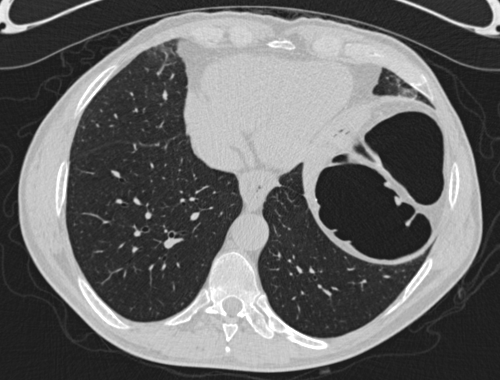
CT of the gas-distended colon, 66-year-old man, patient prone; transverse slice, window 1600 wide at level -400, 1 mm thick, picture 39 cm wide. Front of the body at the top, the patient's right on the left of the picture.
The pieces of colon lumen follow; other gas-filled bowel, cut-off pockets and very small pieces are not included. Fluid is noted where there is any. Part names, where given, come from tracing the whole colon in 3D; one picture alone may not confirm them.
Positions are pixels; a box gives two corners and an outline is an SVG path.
The slice lies about 24 cm above the iliac crests. Colon lumen: 2 pieces.
1. Colonic loop, on the patient's left: x1=316 y1=164 x2=430 y2=258; 5.2 cm wide.
2. Colonic loop, on the patient's left: x1=365 y1=112 x2=442 y2=204; 5.1 cm wide.
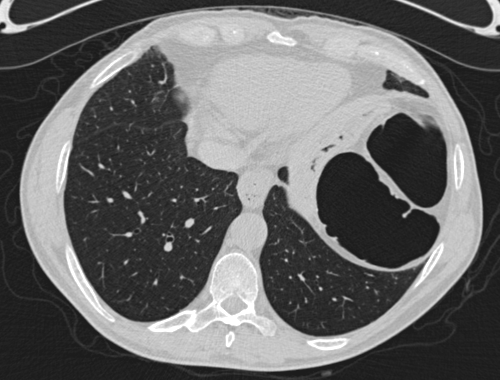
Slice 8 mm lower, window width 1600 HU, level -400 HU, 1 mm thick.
Colon lumen: 2 pieces.
1. Colonic loop, on the patient's left: outline M343 153L362 157L389 194L407 203L409 207L402 218L415 209L435 219L438 231L426 252L396 267L382 266L358 257L341 245L336 235L328 234L327 224L318 212L317 187L328 162Z; 5.4 cm wide.
2. Colonic loop, on the patient's left: x1=367 y1=114 x2=446 y2=206; 4.8 cm wide.
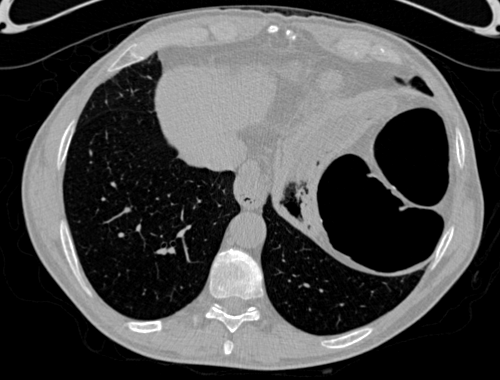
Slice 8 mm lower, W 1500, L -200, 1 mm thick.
Colon lumen: 2 pieces.
1. Colonic loop, on the patient's left: outline M348 154L360 158L369 170L365 175L375 178L401 201L397 208L400 212L417 208L431 210L441 217V233L426 258L402 269L379 271L333 246L323 225L317 192L327 168Z; 5.8 cm wide.
2. Colonic loop, on the patient's left: x1=374 y1=108 x2=448 y2=205; 5.6 cm wide.